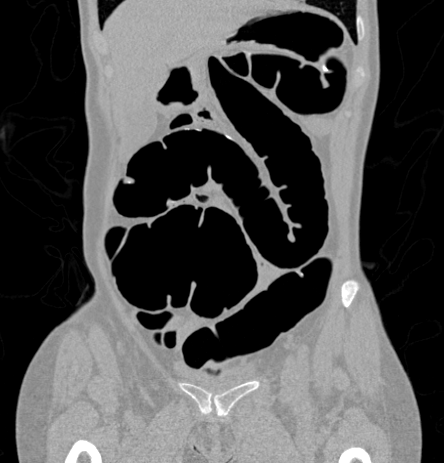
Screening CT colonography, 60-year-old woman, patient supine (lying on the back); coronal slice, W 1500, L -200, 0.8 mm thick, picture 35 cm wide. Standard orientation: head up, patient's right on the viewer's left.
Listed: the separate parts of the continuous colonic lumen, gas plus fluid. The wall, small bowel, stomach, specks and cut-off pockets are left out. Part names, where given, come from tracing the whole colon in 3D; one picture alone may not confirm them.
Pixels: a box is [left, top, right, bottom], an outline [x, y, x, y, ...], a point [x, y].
6 separate pieces of colon lumen.
Ascending colon near the cecum, on the patient's right, at outline [113, 227, 124, 228, 124, 232, 119, 244, 110, 258, 106, 249, 105, 239, 109, 230]: 1.1 cm wide, no fluid. Cecum near the ascending colon, on the patient's right, at [112, 205, 256, 318]: 5.4 cm wide, gas only. Transverse colon, across the midline, at outline [211, 56, 296, 124, 318, 159, 327, 232, 317, 251, 297, 266, 281, 267, 262, 255, 240, 206, 212, 177, 210, 164, 204, 183, 191, 182, 181, 198, 168, 197, 166, 209, 157, 214, 126, 216, 114, 204, 119, 182, 135, 182, 127, 175, 128, 164, 144, 146, 158, 141, 166, 150, 165, 136, 206, 129, 239, 146, 257, 170, 258, 186, 268, 191, 264, 199, 274, 201, 287, 224, 287, 240, 296, 241, 293, 227, 302, 224, 290, 218, 292, 205, 280, 196, 288, 185, 274, 184, 265, 163, 269, 157, 258, 155, 224, 111, 210, 79]: 3.9 cm wide, gas, with bright residue at its wall. Sigmoid colon near the descending colon, across the midline, at outline [318, 258, 330, 262, 324, 297, 292, 327, 259, 349, 223, 360, 210, 358, 198, 368, 186, 363, 182, 348, 190, 335, 208, 328, 218, 338, 216, 324, 243, 309, 286, 273, 295, 272, 303, 278, 301, 269]: 3.5 cm wide, gas only. Transverse colon, near the midline, at [223, 53, 247, 75]: 1.4 cm wide, gas-filled, no fluid. Transverse colon near the splenic flexure, on the patient's left, at [252, 54, 345, 113]: 3.3 cm wide, gas, with bright residue at its wall.